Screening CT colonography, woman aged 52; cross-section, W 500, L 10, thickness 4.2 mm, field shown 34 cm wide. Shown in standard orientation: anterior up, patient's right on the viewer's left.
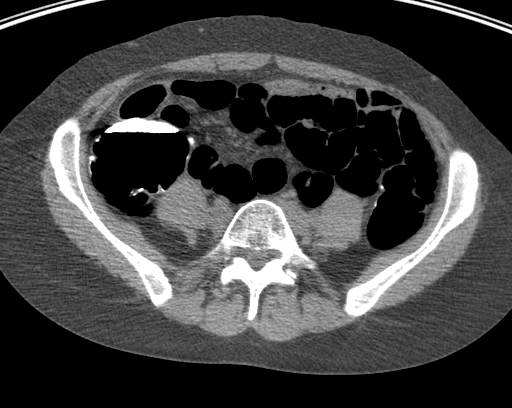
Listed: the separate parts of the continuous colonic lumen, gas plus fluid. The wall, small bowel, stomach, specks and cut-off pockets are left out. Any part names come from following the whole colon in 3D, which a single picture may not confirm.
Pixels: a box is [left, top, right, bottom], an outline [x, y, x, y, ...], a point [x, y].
The fluid lies against the anterior wall of the bowel, so the patient is prone (lying on the front).
The slice lies about 3 cm below the top of the iliac crests. 2 separate pieces of colon lumen.
1. Cecum, on the patient's right: [92, 121, 186, 208]; 3.9 cm wide; 10% of it is fluid, contrast-tagged, about 1470 HU, up to 10 mm deep, fluid at [106, 121, 177, 135].
2. Sigmoid-descending junction, on the patient's left: outline [401, 166, 406, 168, 410, 179, 404, 191, 419, 201, 421, 206, 415, 209, 415, 214, 421, 217, 421, 220, 418, 226, 402, 239, 387, 246, 378, 246, 370, 239, 369, 224, 381, 197, 392, 191, 385, 185, 387, 174]; 2.7 cm wide; no fluid.